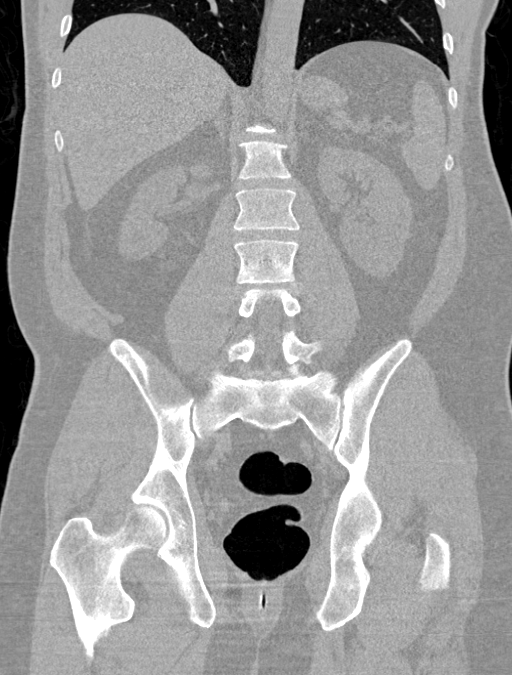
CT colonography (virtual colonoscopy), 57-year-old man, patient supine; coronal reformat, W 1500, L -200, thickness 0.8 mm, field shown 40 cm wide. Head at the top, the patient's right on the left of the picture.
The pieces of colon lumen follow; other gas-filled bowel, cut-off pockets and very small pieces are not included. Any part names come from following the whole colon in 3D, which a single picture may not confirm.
Pixels: a box is [left, top, right, bottom], an outline [x, y, x, y, ...], a point [x, y].
The open lumen of the colon shows in 2 places.
1. Colon, near the midline: [224, 506, 308, 579]; 4.8 cm wide; gas only.
2. Colon, near the midline: [240, 452, 310, 494]; 3.2 cm wide; no fluid.